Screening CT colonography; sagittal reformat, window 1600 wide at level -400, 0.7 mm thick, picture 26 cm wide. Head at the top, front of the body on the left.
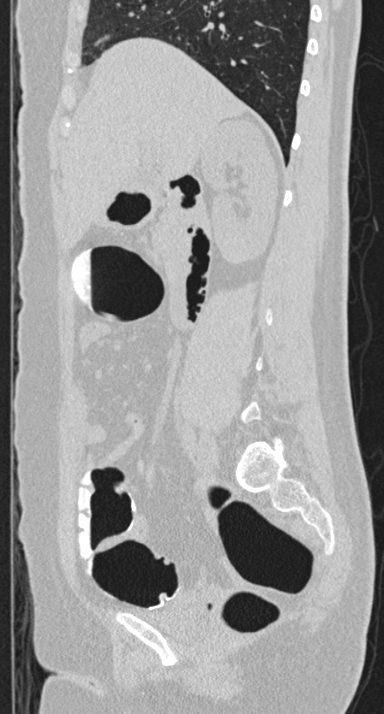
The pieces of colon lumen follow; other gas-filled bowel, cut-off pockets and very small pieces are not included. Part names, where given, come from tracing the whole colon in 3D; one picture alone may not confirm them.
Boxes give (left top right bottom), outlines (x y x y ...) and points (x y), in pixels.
Patient prone (lying on the front): fluid settles along the anterior wall.
The plane lies 4 cm right of the midline. Colon lumen: 5 pieces.
1. Transverse colon: (71 247 163 319); 4.3 cm wide; fluid fills about 20%, tagged (480 HU), up to 15 mm deep, fluid at (71 249 93 307).
2. Cecum: outline (105 468 121 472 121 481 114 482 112 488 119 496 128 496 131 519 124 530 101 538 92 552 103 553 133 541 144 545 154 559 162 557 165 566 172 563 176 587 169 596 161 591 155 605 136 605 105 590 88 575 88 560 80 554 78 501 79 489 85 487 81 482 87 472); 3.7 cm wide; fluid fills about 15%, contrast-tagged, about 450 HU, up to 12 mm deep, fluid at (78 471 95 576).
3. Sigmoid colon: (210 488 229 507); 1.0 cm wide; gas-filled, no fluid.
4. Sigmoid colon: outline (232 502 248 504 269 524 309 551 310 573 301 589 292 593 248 581 232 564 218 518); 3.9 cm wide; gas only.
5. Rectum: (223 592 278 631); 2.5 cm wide; gas only.